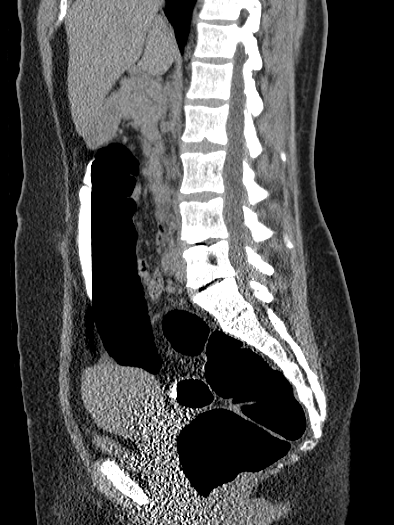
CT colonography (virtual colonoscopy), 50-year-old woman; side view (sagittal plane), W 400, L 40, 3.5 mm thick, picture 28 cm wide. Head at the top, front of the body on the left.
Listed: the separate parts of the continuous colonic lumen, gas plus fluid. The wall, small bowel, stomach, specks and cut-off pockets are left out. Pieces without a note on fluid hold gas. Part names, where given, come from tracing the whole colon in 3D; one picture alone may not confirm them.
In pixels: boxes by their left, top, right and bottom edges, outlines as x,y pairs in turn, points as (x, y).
Patient prone: fluid settles along the front wall.
The plane lies in the midline. 5 separate pieces of colon lumen.
Transverse colon at outline (112,146,123,148,137,167,136,172,127,172,134,182,124,197,134,203,130,216,135,233,134,270,150,341,159,361,156,371,120,362,107,349,82,268,80,190,86,185,88,164,99,162,100,151): 3.9 cm wide, fluid fills about 15%, tagged bright, near 880 HU, up to 11 mm deep, fluid at (l=79, t=161, r=93, b=303). Sigmoid colon at (l=164, t=312, r=207, b=353): 2.5 cm wide. Sigmoid colon at (l=172, t=380, r=211, b=407): 1.7 cm wide, fluid fills about 10%, tagged bright, near 690 HU, up to 6 mm deep, fluid at (l=172, t=389, r=179, b=403). Rectum at outline (214,410,230,412,288,447,271,463,257,469,242,468,230,480,217,483,203,494,184,470,178,442,184,429,196,418): 4.7 cm wide, gas, with bright residue at its wall. Rectum near the sigmoid colon at outline (215,333,238,342,236,352,249,351,258,356,269,370,277,371,285,380,304,418,302,432,297,437,291,439,243,411,258,404,259,398,236,400,236,393,225,396,213,388,206,376,206,364,213,360,207,350): 3.1 cm wide.